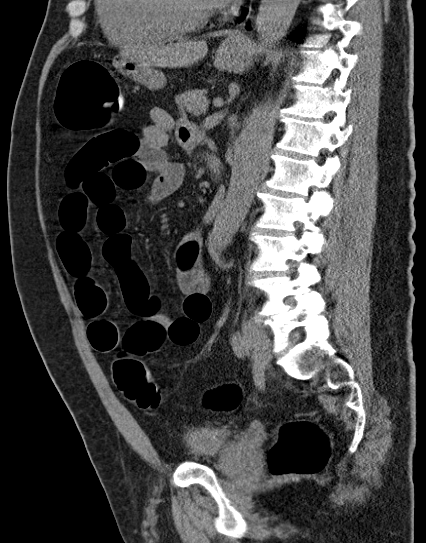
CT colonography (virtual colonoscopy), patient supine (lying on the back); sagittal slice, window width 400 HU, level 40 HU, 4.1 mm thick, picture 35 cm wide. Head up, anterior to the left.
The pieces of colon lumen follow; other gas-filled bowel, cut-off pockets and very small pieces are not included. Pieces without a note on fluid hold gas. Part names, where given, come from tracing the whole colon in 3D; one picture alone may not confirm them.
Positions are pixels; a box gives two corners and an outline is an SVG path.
The plane lies 2 cm left of the midline. Colon lumen: 4 pieces.
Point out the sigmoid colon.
Outline M128 361L140 364L143 371L140 383L146 388L150 386L154 387L152 399L147 406H140V395L131 398L126 389L123 387L119 388L121 385L119 381L115 379L114 364Z, 2.1 cm wide.
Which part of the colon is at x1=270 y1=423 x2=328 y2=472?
Rectum, 3.7 cm wide.
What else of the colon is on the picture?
Transverse colon, x1=55 y1=61 x2=117 y2=129, 3.9 cm wide.
Upper rectum or lowest sigmoid colon, x1=208 y1=387 x2=238 y2=406, 1.4 cm wide.